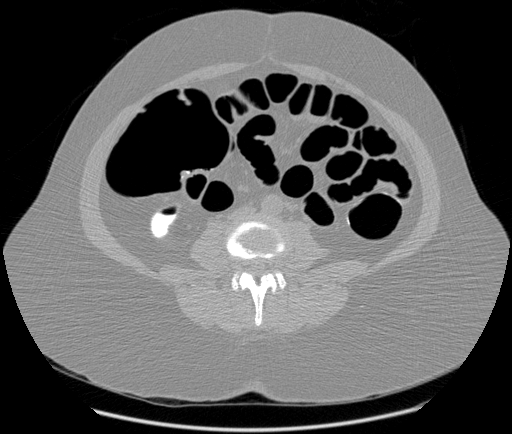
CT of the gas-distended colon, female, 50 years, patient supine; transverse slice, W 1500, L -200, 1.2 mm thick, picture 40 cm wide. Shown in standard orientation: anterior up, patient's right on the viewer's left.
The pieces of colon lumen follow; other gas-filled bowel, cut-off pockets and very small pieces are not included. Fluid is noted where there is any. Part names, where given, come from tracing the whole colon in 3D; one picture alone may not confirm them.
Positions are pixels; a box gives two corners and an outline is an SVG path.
Height: about 3 cm above the iliac crests. 2 separate pieces of colon lumen.
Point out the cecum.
On the patient's right, x1=106 y1=89 x2=228 y2=196, 5.5 cm wide.
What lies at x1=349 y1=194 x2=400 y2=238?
Descending colon, 3.2 cm wide.